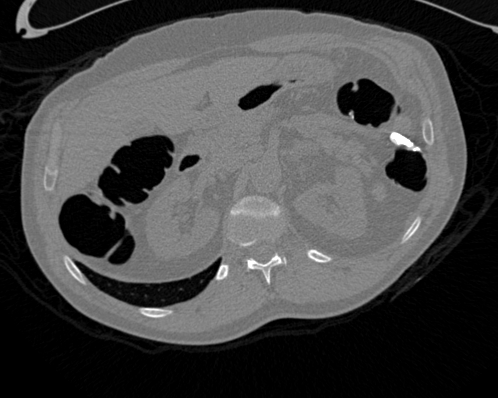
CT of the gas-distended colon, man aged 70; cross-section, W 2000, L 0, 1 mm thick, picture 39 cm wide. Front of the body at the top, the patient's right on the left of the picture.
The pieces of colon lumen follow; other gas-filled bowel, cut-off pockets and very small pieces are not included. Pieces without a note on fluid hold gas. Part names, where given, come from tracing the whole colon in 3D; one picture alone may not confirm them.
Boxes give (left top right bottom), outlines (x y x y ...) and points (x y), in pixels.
Patient prone: fluid settles along the front wall.
Height: about 9 cm above the top of the iliac crests. Colon lumen: 4 pieces.
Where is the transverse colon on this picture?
Transverse colon running into the right colic (hepatic) flexure, on the patient's right, outline (154 136 163 136 172 144 172 151 166 150 171 162 169 166 163 167 162 178 150 189 141 189 147 195 141 201 132 202 119 196 122 204 114 203 98 185 104 170 109 167 119 174 121 170 112 162 116 152 124 146 129 147 135 140), 3.4 cm wide; on the patient's left, (338 79 393 126), 2.9 cm wide.
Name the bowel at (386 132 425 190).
Descending colon, 2.6 cm wide, about 20% fluid, tagged bright, near 1960 HU, up to 16 mm deep, fluid at (395 132 420 152).
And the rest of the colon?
Right colic (hepatic) flexure running into the ascending colon, on the patient's right, outline (76 195 84 195 96 205 106 206 112 220 116 218 116 213 123 218 124 235 131 236 133 240 131 253 125 261 113 263 109 260 121 245 122 237 102 256 81 252 66 239 59 216 64 203), 3.7 cm wide.